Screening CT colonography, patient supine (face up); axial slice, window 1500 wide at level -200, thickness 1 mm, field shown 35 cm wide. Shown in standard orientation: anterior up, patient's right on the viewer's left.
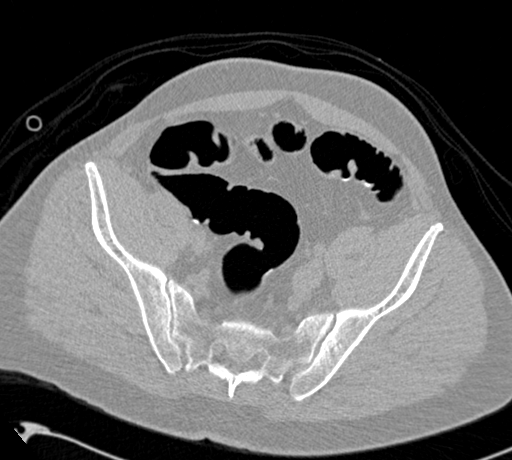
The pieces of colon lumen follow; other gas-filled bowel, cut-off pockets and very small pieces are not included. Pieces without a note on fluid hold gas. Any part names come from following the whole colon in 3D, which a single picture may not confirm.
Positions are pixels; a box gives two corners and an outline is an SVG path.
Level: about 8 cm below the iliac crests. 3 separate pieces of colon lumen.
1. Sigmoid colon, on the patient's right: x1=150 y1=121 x2=227 y2=168; 2.3 cm wide.
2. Sigmoid colon near the rectum, near the midline: outline M154 172L159 176L208 174L225 181L227 191L242 186L248 191L279 196L296 215L298 237L292 252L266 270L252 288L231 289L223 273L224 257L241 244L262 251L263 241L259 236L251 238L248 229L242 234L234 230L213 231L210 218L200 221L193 217L190 208Z; 3.1 cm wide.
3. Sigmoid colon near the descending colon, on the patient's left: outline M327 132L354 136L375 148L376 155L381 152L384 158L390 160L388 170L397 168L401 182L390 199L380 200L377 195L381 190L372 189L374 182L356 177L358 166L354 158L346 163L349 174L346 177L342 175L341 168L324 171L314 162L312 143Z; 2.4 cm wide; gas, with bright residue at its wall.